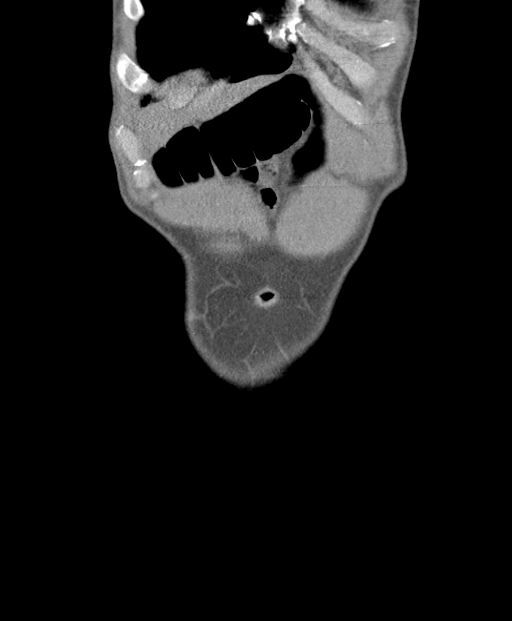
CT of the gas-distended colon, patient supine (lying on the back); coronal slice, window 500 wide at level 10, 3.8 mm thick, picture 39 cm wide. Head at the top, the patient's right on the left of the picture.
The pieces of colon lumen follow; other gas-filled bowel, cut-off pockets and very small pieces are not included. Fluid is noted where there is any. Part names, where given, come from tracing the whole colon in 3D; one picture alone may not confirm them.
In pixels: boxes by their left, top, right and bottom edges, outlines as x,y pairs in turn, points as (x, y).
Colon lumen: 3 pieces.
1. Right colic (hepatic) flexure, on the patient's right: outline (162,150,164,150,167,154,170,162,178,175,179,181,168,181,161,176,156,166,155,160); 1.1 cm wide.
2. Transverse colon running into the right colic (hepatic) flexure, on the patient's right: outline (189,128,197,132,211,171,203,173,194,164,194,176,185,178,172,158,168,145,178,134); 2.5 cm wide.
3. Transverse colon, across the midline: outline (289,78,300,81,304,97,300,96,298,101,309,115,305,127,298,128,299,136,266,158,259,158,250,144,253,161,245,165,238,164,225,146,233,167,222,170,203,127); 4.5 cm wide.